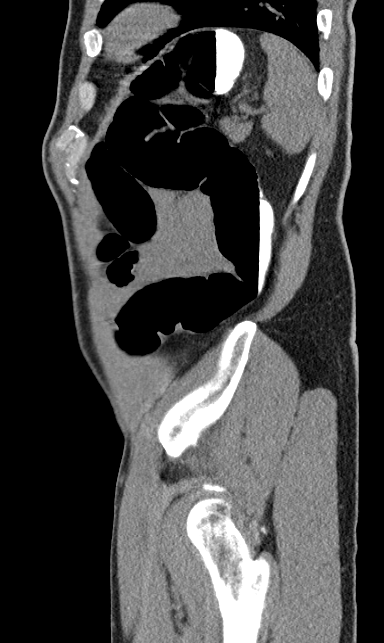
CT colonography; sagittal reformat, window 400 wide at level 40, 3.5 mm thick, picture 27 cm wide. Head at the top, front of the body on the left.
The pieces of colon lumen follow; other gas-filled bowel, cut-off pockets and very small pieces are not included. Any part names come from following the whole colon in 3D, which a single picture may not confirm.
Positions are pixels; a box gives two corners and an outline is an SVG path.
Patient supine (face up): fluid settles along the posterior wall.
The plane lies 10 cm left of the midline. 6 separate pieces of colon lumen.
Transverse colon at outline M97 147L105 151L121 172L128 175L151 201L154 221L147 237L131 239L125 236L105 210L87 167Z: 3.0 cm wide, no fluid. Transverse colon at x1=100 y1=234 x2=127 y2=258: 1.4 cm wide, gas-filled, no fluid. Descending colon at outline M129 100L152 107L162 119L143 133L141 140L145 145L176 133L174 142L178 146L184 134L202 129L221 135L227 146L240 152L252 168L256 189L261 190V198L272 212L268 261L261 287L253 296L206 329L184 327L181 320L169 331L157 329V343L148 348L126 345L119 322L139 292L164 281H208L216 274L231 275L245 285L247 282L237 265L221 251L212 195L202 189L209 179L207 174L192 188L150 185L122 164L111 150L108 131L118 109Z: 4.0 cm wide, fluid fills about 5%, contrast-tagged, about 610 HU, up to 12 mm deep, fluid at x1=256 y1=190 x2=272 y2=289. Left colic (splenic) flexure running into the transverse colon at outline M170 56L172 58L174 73L176 76L175 80L170 82L158 95L143 96L136 93L133 89L134 84L132 83L156 63H160L165 72L167 70L165 59Z: 1.8 cm wide, gas only. Descending colon near the left colic (splenic) flexure at x1=166 y1=108 x2=199 y2=126: 1.2 cm wide, no fluid. Left colic (splenic) flexure at x1=195 y1=33 x2=243 y2=88: 3.2 cm wide, 65% of it is fluid, contrast-tagged, about 460 HU, up to 22 mm deep, fluid at x1=213 y1=33 x2=243 y2=88.